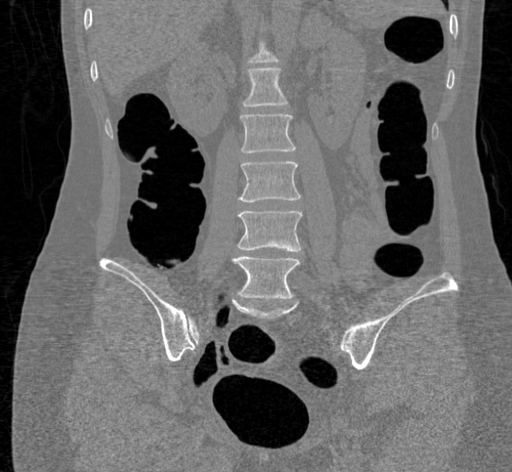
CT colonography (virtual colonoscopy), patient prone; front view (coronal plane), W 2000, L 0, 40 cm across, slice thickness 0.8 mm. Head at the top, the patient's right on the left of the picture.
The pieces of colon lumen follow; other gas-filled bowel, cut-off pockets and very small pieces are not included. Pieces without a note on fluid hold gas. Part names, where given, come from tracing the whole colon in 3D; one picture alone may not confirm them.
In pixels: boxes by their left, top, right and bottom edges, outlines as x,y pairs in turn, points as (x, y).
7 separate pieces of colon lumen.
1. Hepatic flexure running into the ascending colon, on the patient's right: outline (139,94,152,94,162,102,173,120,168,129,179,125,186,131,196,143,190,151,198,152,204,163,200,180,188,183,200,189,205,204,194,247,184,260,166,259,164,262,170,267,158,262,154,265,139,252,128,228,135,202,154,210,158,206,139,197,143,174,154,173,142,165,150,158,158,158,157,147,148,146,135,161,119,143,119,121,126,113,128,101); 4.1 cm wide.
2. Rectum, near the midline: (l=213, t=375, r=308, b=447); 5.0 cm wide.
3. Sigmoid colon, near the midline: (l=229, t=326, r=274, b=362); 2.7 cm wide.
4. Sigmoid colon, on the patient's left: (l=300, t=357, r=336, b=387); 2.0 cm wide.
5. Sigmoid-descending junction, on the patient's left: (l=375, t=244, r=422, b=275); 2.5 cm wide.
6. Transverse colon, on the patient's left: (l=378, t=82, r=432, b=233); 3.5 cm wide.
7. Left colic (splenic) flexure, on the patient's left: (l=385, t=16, r=442, b=62); 3.5 cm wide.